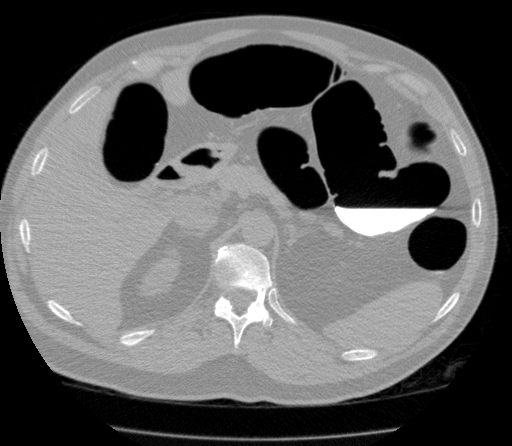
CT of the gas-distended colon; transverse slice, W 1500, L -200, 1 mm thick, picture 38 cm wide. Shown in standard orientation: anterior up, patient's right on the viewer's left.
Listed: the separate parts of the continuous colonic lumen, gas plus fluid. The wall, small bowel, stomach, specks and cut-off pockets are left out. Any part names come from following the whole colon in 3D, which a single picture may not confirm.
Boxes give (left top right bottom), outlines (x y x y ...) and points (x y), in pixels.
Patient supine: fluid settles along the posterior wall.
Height: about 15 cm above the top of the iliac crests. Colon lumen: 6 pieces.
1. Right colic (hepatic) flexure, on the patient's right: (104 84 166 180); 4.3 cm wide; gas only.
2. Transverse colon, across the midline: (190 45 332 116); 4.7 cm wide; gas-filled, no fluid.
3. Sigmoid colon, on the patient's left: outline (269 128 290 131 303 140 307 161 302 162 299 168 312 168 319 176 327 196 322 204 300 207 270 177 258 149 260 135); 3.3 cm wide; gas-filled, no fluid.
4. Transverse colon, on the patient's left: outline (347 81 356 82 370 97 386 138 378 146 386 146 395 161 393 168 380 169 378 178 392 180 401 169 417 163 435 164 448 177 449 189 444 199 420 220 395 231 359 233 345 224 336 211 335 198 339 194 332 193 327 182 312 110 331 88); 4.9 cm wide; fluid fills about 15%, tagged bright, near 1140 HU, up to 24 mm deep, fluid at (336 204 434 235).
5. Descending colon, on the patient's left: (409 217 465 269); 3.8 cm wide; no fluid.
6. Descending colon, on the patient's left: (413 124 433 145); 1.1 cm wide; gas only.
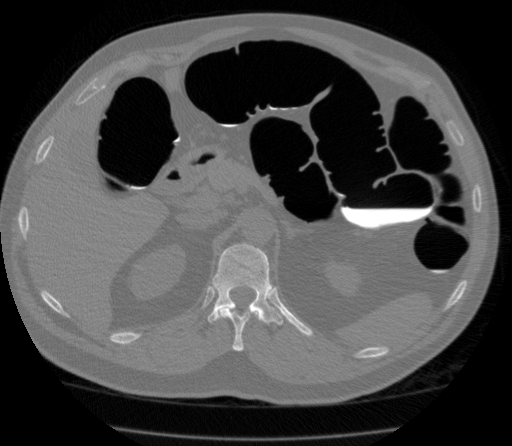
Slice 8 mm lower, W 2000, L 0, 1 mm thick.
Colon lumen: 7 pieces.
1. Right colic (hepatic) flexure, on the patient's right: (98 78 177 185); 5.2 cm wide; gas, with bright residue at its wall.
2. Transverse colon, across the midline: outline (261 41 318 49 363 79 378 102 371 114 380 115 377 128 385 141 374 150 387 149 395 165 371 188 394 176 418 175 431 191 424 216 375 228 346 218 347 195 333 185 332 172 319 157 320 139 310 119 331 83 304 104 268 102 261 108 257 103 234 127 222 126 190 99 185 82 192 63 232 48 238 55 240 44); 4.9 cm wide; 10% of it is fluid, tagged (1100 HU), up to 19 mm deep, fluid at (221 123 236 127) and (343 204 430 228).
3. Sigmoid colon, on the patient's left: outline (268 118 296 123 310 140 312 152 297 170 302 172 312 163 321 170 328 193 336 198 327 217 308 221 291 212 284 204 285 196 277 195 270 185 271 175 267 172 262 175 256 169 250 138 255 125); 4.1 cm wide; no fluid.
4. Descending colon, on the patient's left: (389 97 449 174); 3.5 cm wide; gas only.
5. Descending colon, on the patient's left: (415 219 467 268); 3.1 cm wide; gas, with bright residue at its wall.
6. Descending colon, on the patient's left: (437 206 463 223); 1.1 cm wide; no fluid.
7. Descending colon, on the patient's left: (440 175 459 201); 1.1 cm wide; gas-filled, no fluid.
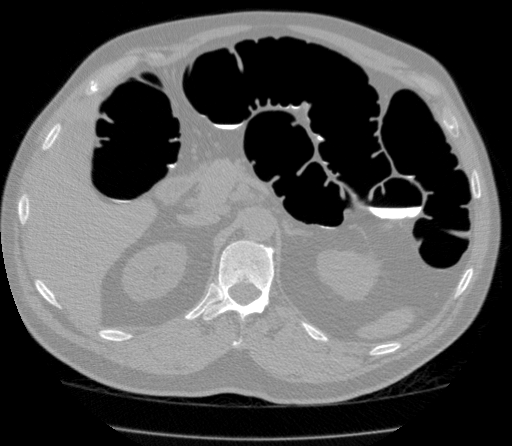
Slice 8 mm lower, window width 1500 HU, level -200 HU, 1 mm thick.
The open lumen of the colon shows in 6 places.
1. Right colic (hepatic) flexure running into the ascending colon, on the patient's right: (92 79 179 198); 4.7 cm wide; gas-filled; some tagged residue lies along the wall.
2. Right colic (hepatic) flexure, on the patient's right: (143 74 159 84); 0.5 cm wide; no fluid.
3. Transverse colon, across the midline: outline (284 37 319 45 348 59 363 71 367 84 374 89 379 112 368 120 377 123 372 135 379 148 370 157 382 152 390 173 375 183 365 198 339 179 341 174 333 172 328 167 330 163 322 158 319 144 325 138 311 128 311 102 304 99 296 105 272 104 268 97 261 105 256 97 256 107 247 106 250 114 239 126 220 128 187 97 184 74 186 70 190 74 201 55 226 49 242 73 244 65 235 48 238 43 251 40 256 44 260 39); 4.8 cm wide; a little fluid, tagged (840 HU), up to 4 mm deep, fluid at (214 123 239 128).
4. Sigmoid colon, on the patient's left: outline (268 111 291 115 294 119 290 125 302 127 312 144 312 155 295 175 300 176 315 162 326 176 322 185 337 185 343 201 348 195 339 224 307 223 294 217 284 206 286 196 279 196 273 187 280 175 263 180 255 172 256 161 250 160 245 152 245 132 251 119); 3.8 cm wide; no fluid.
5. Transverse colon, on the patient's left: (368 178 421 218); 2.6 cm wide; 35% of it is fluid, contrast-tagged, about 1150 HU, up to 11 mm deep, fluid at (368 204 420 218).
6. Descending colon, on the patient's left: outline (401 90 413 92 425 104 449 152 455 156 453 169 460 170 467 179 470 198 458 206 467 210 468 229 442 230 467 240 466 248 449 266 437 267 426 262 420 253 424 239 413 232 419 219 433 218 425 213 424 207 434 191 426 190 415 174 399 172 382 139 383 119 392 97); 4.2 cm wide; filled with gas.